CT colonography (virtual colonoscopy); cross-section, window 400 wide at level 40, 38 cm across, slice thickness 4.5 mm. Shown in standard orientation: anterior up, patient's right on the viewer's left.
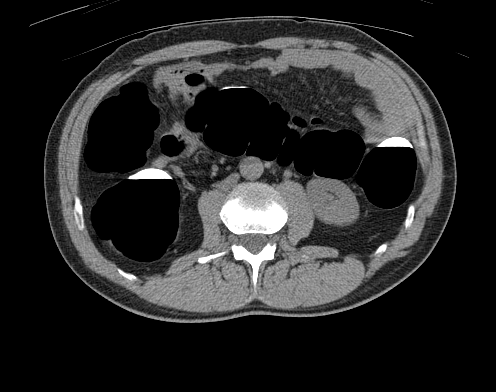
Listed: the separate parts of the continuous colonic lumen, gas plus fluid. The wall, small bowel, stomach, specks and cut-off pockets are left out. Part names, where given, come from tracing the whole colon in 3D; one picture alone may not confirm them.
In pixels: boxes by their left, top, right and bottom edges, outlines as x,y pairs in turn, points as (x, y).
The fluid lies against the anterior wall of the bowel, so the patient is prone (face down).
The slice lies about 7 cm above the top of the iliac crests. 7 separate pieces of colon lumen.
1. Transverse colon, on the patient's right: (l=86, t=86, r=157, b=170); 4.0 cm wide; gas only.
2. Ascending colon, on the patient's right: (l=93, t=210, r=107, b=236); 0.7 cm wide; no fluid.
3. Ascending colon, on the patient's right: (l=98, t=168, r=178, b=259); 4.6 cm wide; 5% of it is fluid, tagged (1310 HU), up to 10 mm deep, fluid at (l=129, t=168, r=171, b=180).
4. Sigmoid colon, near the midline: (l=188, t=89, r=286, b=159); 4.0 cm wide; filled with gas.
5. Sigmoid colon, on the patient's left: outline (290,134,294,135,296,141,290,158,286,161,282,161,279,159,279,157,283,145); 0.9 cm wide; gas-filled, no fluid.
6. Sigmoid colon, on the patient's left: (l=295, t=131, r=363, b=177); 3.2 cm wide; no fluid.
7. Descending colon, on the patient's left: (l=363, t=137, r=415, b=207); 3.8 cm wide; 10% of it is fluid, tagged (1190 HU), up to 10 mm deep, fluid at (l=378, t=137, r=412, b=149).